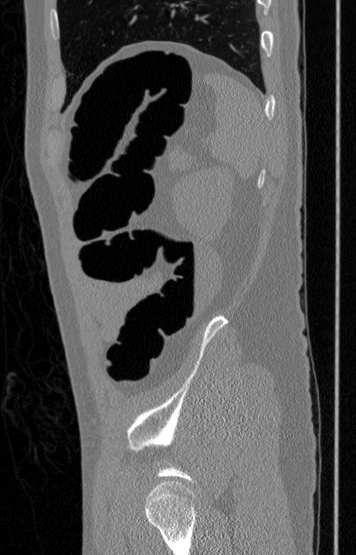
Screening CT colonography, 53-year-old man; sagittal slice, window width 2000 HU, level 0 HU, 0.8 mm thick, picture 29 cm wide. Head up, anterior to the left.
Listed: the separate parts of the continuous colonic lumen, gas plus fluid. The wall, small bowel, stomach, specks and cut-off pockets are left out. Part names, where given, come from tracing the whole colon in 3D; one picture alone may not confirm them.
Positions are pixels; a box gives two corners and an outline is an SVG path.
Position: supine (lying on the back), as the fluid layers on the back side.
The plane lies 10 cm left of the midline. 2 separate pieces of colon lumen.
1. Loop of colon: outline M152 51L179 56L188 64L189 95L185 102L177 104L183 109L182 123L170 135L161 136L165 140L162 152L154 156L149 169H142L153 183L147 207L140 213L132 210L125 225L112 230L102 228L99 235L82 240L74 228L82 195L97 178L121 176L113 171V163L127 153L130 142L138 136L140 115L167 89L162 87L152 95L148 88L143 91L112 154L96 174L85 179L72 178L69 170L71 130L78 126L76 112L83 95L108 66Z; 4.1 cm wide; gas-filled, no fluid.
2. Loop of colon: outline M135 230H150L176 243L207 241L221 257L223 268L220 286L200 313L186 315L183 326L169 335L160 327L156 329L162 346L149 359L147 373L137 379H115L108 372L113 364L107 353L111 346L122 343L117 339L128 312L147 297H164V285L184 277L174 272L185 257L167 260L163 245L158 246L149 266L126 280L96 278L84 271L80 258L84 246L98 241L109 246L116 235L124 232L134 240Z; 3.3 cm wide; about 15% fluid, untagged (60 HU), up to 26 mm deep, fluid at x1=192 y1=240 x2=223 y2=314.